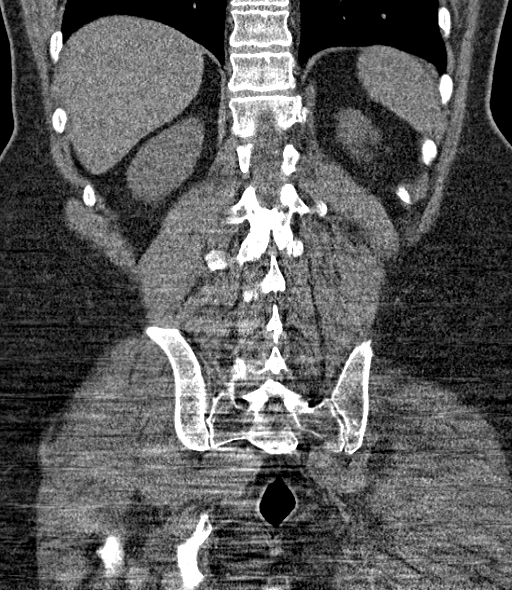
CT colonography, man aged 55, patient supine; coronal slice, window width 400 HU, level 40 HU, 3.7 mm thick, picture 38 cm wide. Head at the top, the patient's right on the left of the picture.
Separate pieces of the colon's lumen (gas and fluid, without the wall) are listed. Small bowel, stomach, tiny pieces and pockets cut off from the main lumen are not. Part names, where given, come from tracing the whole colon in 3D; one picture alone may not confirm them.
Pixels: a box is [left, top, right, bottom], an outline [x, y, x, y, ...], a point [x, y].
The open lumen of the colon shows in one place.
1. Rectum, near the midline: [261, 483, 293, 523]; 2.1 cm wide; no fluid.